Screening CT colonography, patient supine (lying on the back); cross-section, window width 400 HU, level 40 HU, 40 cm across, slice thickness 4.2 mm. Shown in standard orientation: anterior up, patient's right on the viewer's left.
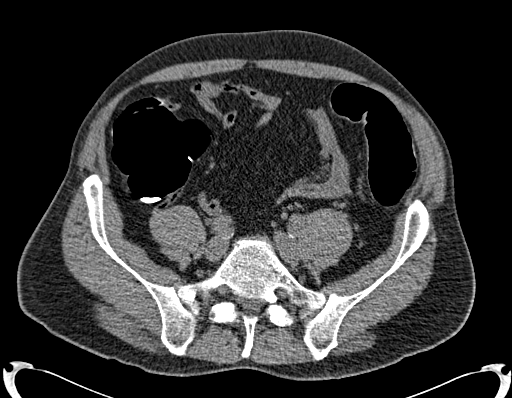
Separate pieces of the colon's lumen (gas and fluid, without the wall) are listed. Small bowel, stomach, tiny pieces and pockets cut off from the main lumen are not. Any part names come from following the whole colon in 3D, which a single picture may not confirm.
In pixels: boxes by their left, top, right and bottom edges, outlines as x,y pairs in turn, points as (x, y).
Height: about 5 cm below the top of the iliac crests. The open lumen of the colon shows in 3 places.
| Part | Side | Place | Width | Content |
| --- | --- | --- | --- | --- |
| cecum | on the patient's right | (l=114, t=107, r=206, b=202) | 5.5 cm | under 5% fluid, contrast-tagged, about 2020 HU, up to 5 mm deep, fluid at (l=141, t=196, r=160, b=202) |
| cecum | on the patient's right | (l=130, t=100, r=157, b=108) | 0.4 cm | gas-filled, no fluid |
| sigmoid colon near the descending colon | on the patient's left | outline (345,84,372,90,385,98,399,115,409,137,414,161,409,172,413,176,392,202,379,200,370,182,370,141,366,129,370,109,366,108,358,119,352,119,333,105,334,92) | 3.4 cm | gas only |